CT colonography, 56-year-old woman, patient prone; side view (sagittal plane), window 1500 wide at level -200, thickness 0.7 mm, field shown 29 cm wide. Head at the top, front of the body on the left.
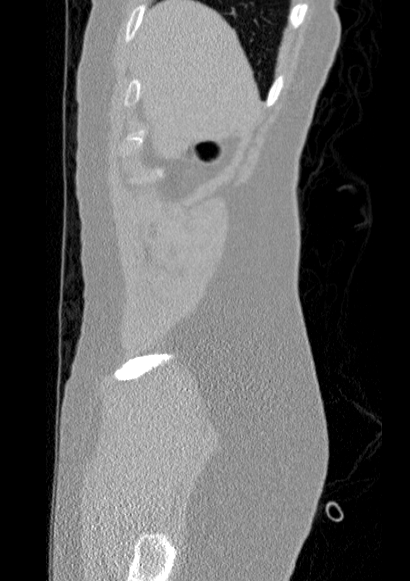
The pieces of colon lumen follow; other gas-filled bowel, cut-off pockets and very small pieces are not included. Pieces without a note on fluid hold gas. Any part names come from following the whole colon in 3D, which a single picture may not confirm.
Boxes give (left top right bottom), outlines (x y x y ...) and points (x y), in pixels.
The plane lies 13 cm right of the midline. The open lumen of the colon shows in one place.
1. Ascending colon near the hepatic flexure: (196 142 217 159); 1.1 cm wide.